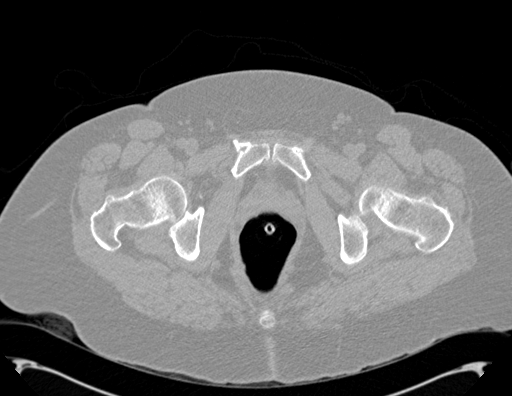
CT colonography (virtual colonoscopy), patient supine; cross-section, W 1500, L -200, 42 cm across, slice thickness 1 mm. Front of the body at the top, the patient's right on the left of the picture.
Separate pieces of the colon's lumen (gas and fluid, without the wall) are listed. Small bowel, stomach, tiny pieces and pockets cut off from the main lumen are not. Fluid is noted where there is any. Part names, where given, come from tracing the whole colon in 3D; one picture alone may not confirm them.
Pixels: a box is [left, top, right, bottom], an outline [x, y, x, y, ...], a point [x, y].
Height: about 16 cm below the iliac crests. Colon lumen: one piece.
Rectum, near the midline, at [240, 214, 295, 290]: 4.1 cm wide.